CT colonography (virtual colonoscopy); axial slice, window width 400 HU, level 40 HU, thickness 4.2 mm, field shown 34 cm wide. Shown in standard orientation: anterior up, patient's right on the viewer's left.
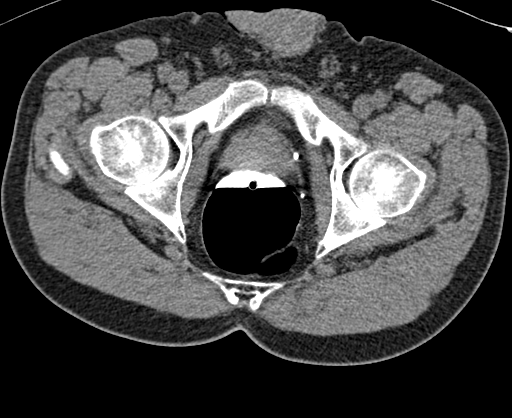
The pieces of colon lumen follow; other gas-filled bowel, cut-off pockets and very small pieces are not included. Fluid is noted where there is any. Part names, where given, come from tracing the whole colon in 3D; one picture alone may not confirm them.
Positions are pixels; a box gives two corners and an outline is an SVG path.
Patient prone (lying on the front): fluid settles along the front wall.
Height: about 15 cm below the top of the iliac crests. The open lumen of the colon shows in 2 places.
1. Rectum, near the midline: x1=204 y1=171 x2=299 y2=272; 4.7 cm wide; fluid fills about 15%, contrast-tagged, about 980 HU, up to 13 mm deep, fluid at x1=215 y1=171 x2=249 y2=190 and x1=254 y1=174 x2=286 y2=191.
2. Rectum, near the midline: x1=262 y1=255 x2=288 y2=272; 0.8 cm wide.